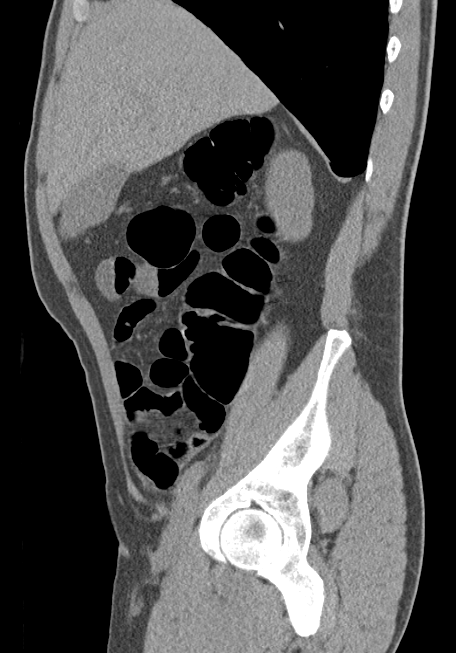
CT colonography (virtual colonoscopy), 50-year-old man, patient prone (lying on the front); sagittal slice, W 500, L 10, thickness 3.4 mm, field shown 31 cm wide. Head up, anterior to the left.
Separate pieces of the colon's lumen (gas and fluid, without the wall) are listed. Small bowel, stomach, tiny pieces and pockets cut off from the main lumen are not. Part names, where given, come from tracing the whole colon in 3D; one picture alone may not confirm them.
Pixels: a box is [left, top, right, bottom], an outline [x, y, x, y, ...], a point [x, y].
The plane lies 7 cm right of the midline. 6 separate pieces of colon lumen.
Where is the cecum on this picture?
Outline [189, 312, 218, 328, 247, 331, 251, 336, 242, 375, 228, 402, 223, 402, 204, 388, 192, 369, 197, 353, 192, 349, 196, 341, 186, 335, 190, 326, 184, 322, 184, 317], 3.5 cm wide, no fluid; outline [211, 274, 223, 277, 250, 296, 257, 298, 259, 301, 257, 313, 252, 320, 242, 320, 214, 307, 191, 304, 187, 296, 190, 287, 202, 277], 2.3 cm wide, filled with gas.
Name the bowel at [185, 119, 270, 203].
Hepatic flexure, 2.7 cm wide, gas-filled, no fluid.
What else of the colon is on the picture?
Transverse colon, [128, 207, 194, 265], 3.0 cm wide, no fluid.
Cecum-ascending junction, [224, 250, 269, 288], 2.1 cm wide, filled with gas.
Ascending colon near the cecum, [254, 240, 277, 260], 0.9 cm wide, no fluid.